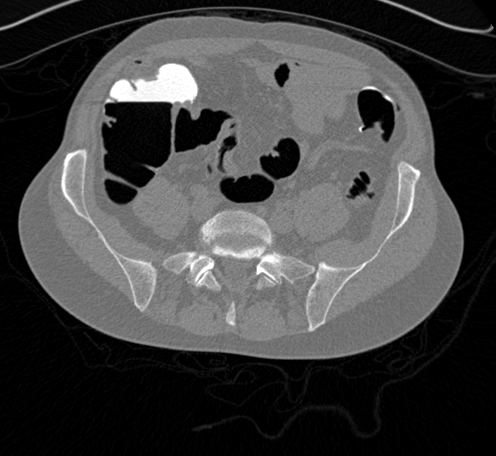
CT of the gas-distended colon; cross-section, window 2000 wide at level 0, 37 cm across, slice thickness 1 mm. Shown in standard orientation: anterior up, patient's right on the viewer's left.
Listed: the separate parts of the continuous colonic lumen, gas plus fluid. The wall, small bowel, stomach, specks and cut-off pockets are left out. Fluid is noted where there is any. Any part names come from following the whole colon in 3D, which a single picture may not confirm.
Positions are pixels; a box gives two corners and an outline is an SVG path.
The fluid lies against the anterior wall of the bowel, so the patient is prone (lying on the front).
Level: about 4 cm below the top of the iliac crests. Colon lumen: 4 pieces.
Ascending colon near the cecum, on the patient's right, at x1=102 y1=63 x2=173 y2=186: 4.3 cm wide, 30% of it is fluid, contrast-tagged, about 1000 HU, up to 32 mm deep, fluid at x1=106 y1=63 x2=173 y2=104. Ascending colon, on the patient's right, at outline M106 180L114 181L125 185L134 189L136 193L130 200L126 202H116L110 198L108 194L105 184Z: 1.4 cm wide. Sigmoid-descending junction, on the patient's left, at x1=350 y1=172 x2=368 y2=195: 0.6 cm wide. Sigmoid colon, on the patient's left, at outline M366 86L375 87L376 91L384 99L385 97L390 99L393 112V126L387 140L383 137L385 131L382 128L383 122L380 120L373 121L371 126L363 129L365 124L360 114L358 96Z: 2.1 cm wide, fluid fills about 5%, tagged (710 HU), up to 4 mm deep, fluid at x1=364 y1=86 x2=376 y2=90.
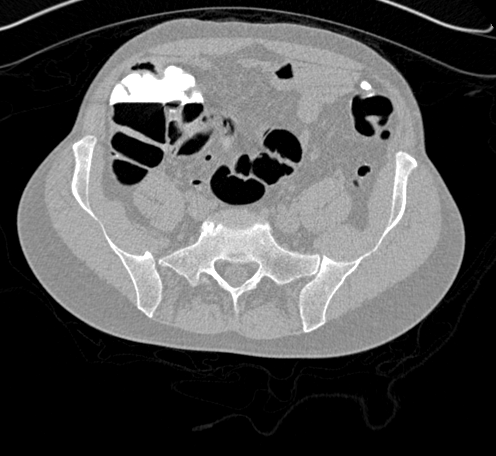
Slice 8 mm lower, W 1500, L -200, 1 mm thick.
Colon lumen: 5 pieces.
Ascending colon, on the patient's right, at outline M117 133H121L145 144L159 148L162 151L160 161L156 165L149 166L117 150L112 145L113 137Z: 1.5 cm wide. Cecum near the ascending colon, on the patient's right, at outline M172 65L184 72L185 95L200 94L202 110L198 115L187 121L183 104H159L164 118V142L114 120L113 90L118 83L133 73H149L161 78L165 69Z: 3.6 cm wide, 60% of it is fluid, contrast-tagged, about 1000 HU, up to 32 mm deep, fluid at x1=113 y1=65 x2=202 y2=106. Ascending colon, on the patient's right, at x1=113 y1=160 x2=146 y2=184: 1.5 cm wide. Cecum, on the patient's right, at outline M198 135L208 137L197 150L188 154L178 153L183 145L191 139H196Z: 1.0 cm wide. Sigmoid colon, on the patient's left, at outline M367 83L371 86L376 96L384 97L390 102L392 109L383 124L379 123L383 118L379 114H366L364 116V119L373 130V133L370 135L361 133L355 127L356 121L352 110L353 99L356 96L361 100L366 98L364 94L366 92Z: 1.5 cm wide, 10% of it is fluid, tagged bright, near 440 HU, up to 11 mm deep, fluid at x1=364 y1=83 x2=375 y2=97.
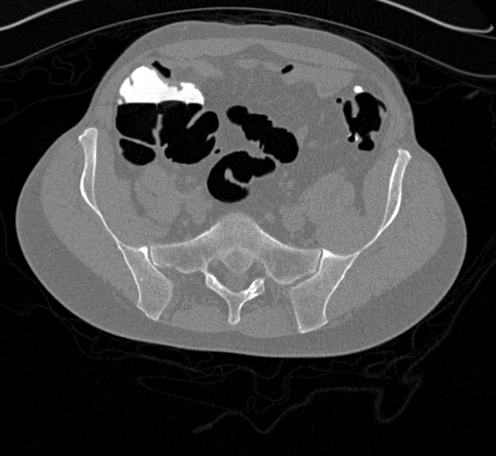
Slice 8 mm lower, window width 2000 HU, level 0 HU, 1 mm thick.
3 separate pieces of colon lumen.
Cecum near the ascending colon, on the patient's right, at outline M142 65L154 70L169 85L189 82L200 92L203 102L186 129L206 112L215 114L217 127L205 138L208 141L213 137V145L199 160L187 163L167 157L168 143L161 145L160 112L150 129L154 143L125 135L118 129L121 85Z: 3.5 cm wide, about 35% fluid, contrast-tagged, about 1030 HU, up to 31 mm deep, fluid at x1=118 y1=65 x2=203 y2=105. Ascending colon, on the patient's right, at outline M122 139L151 149L154 153L153 158L143 164H137L132 162L126 158L123 153L124 149L120 144V140Z: 1.5 cm wide. Sigmoid colon, on the patient's left, at outline M362 93L371 95L382 103L384 107L377 104L379 117L378 128L377 130L371 129L366 134L373 143L370 149L359 148V144L363 141V138L357 131L354 132L352 141L348 139L353 134L344 113V106L346 102H349L350 117H357L360 107L356 96Z: 1.7 cm wide, gas, with bright residue at its wall.